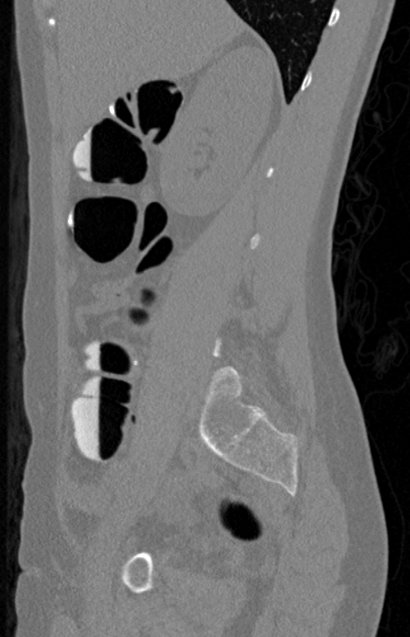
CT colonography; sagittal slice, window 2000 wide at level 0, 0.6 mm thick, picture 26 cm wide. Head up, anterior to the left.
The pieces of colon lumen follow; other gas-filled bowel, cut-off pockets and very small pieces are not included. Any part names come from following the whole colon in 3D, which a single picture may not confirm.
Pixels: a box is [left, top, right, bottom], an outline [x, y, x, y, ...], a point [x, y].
Patient prone (lying on the front): fluid settles along the front wall.
The plane lies 4 cm right of the midline. The open lumen of the colon shows in 7 places.
Transverse colon at [68, 197, 136, 262]: 3.7 cm wide, a little fluid, tagged bright, near 640 HU, up to 4 mm deep, fluid at [68, 211, 74, 229]. Cecum at [70, 376, 129, 461]: 3.2 cm wide, 55% of it is fluid, tagged bright, near 590 HU, up to 21 mm deep, fluid at [70, 376, 102, 461]. Transverse colon at [73, 118, 146, 183]: 3.4 cm wide, about 20% fluid, contrast-tagged, about 550 HU, up to 13 mm deep, fluid at [73, 127, 93, 181]. Cecum at [85, 343, 128, 373]: 1.6 cm wide, 35% of it is fluid, tagged bright, near 580 HU, up to 11 mm deep, fluid at [85, 343, 102, 372]. Transverse colon near the hepatic flexure at [116, 99, 133, 126]: 0.8 cm wide, gas-filled, no fluid. Hepatic flexure at [138, 81, 181, 143]: 2.4 cm wide, no fluid. Upper rectum or lowest sigmoid colon at [223, 503, 258, 539]: 1.6 cm wide, gas-filled, no fluid.